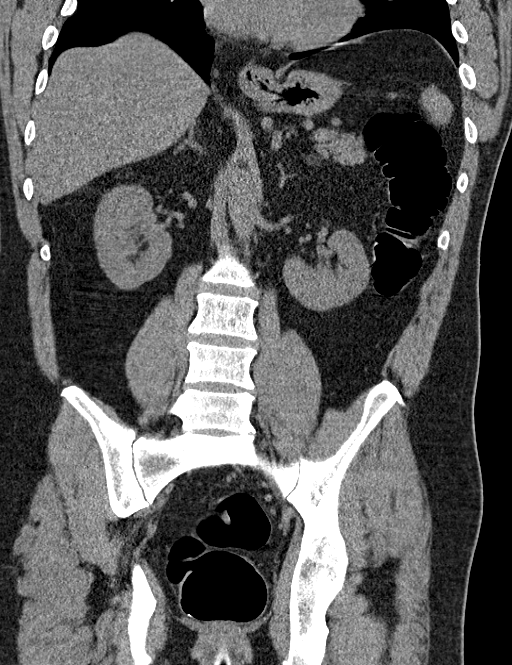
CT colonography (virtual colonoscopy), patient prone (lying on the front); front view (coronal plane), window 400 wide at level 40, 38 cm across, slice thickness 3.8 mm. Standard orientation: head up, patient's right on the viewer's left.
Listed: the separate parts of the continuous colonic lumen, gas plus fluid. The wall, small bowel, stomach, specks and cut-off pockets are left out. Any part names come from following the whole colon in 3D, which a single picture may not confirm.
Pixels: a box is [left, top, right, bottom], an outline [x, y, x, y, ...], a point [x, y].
5 separate pieces of colon lumen.
1. Rectum: [169, 552, 265, 619]; 4.7 cm wide; gas only.
2. Rectum: [173, 541, 199, 555]; 1.0 cm wide; gas-filled, no fluid.
3. Rectosigmoid region, near the midline: outline [237, 495, 250, 497, 263, 513, 269, 526, 265, 541, 255, 547, 235, 544, 219, 545, 206, 541, 201, 534, 205, 527, 216, 523, 226, 529, 233, 528, 228, 505, 224, 503]; 2.7 cm wide; no fluid.
4. Descending colon running into the left colic (splenic) flexure, on the patient's left: outline [385, 116, 412, 116, 412, 123, 420, 123, 438, 137, 439, 144, 431, 147, 444, 152, 443, 164, 430, 163, 427, 167, 445, 169, 439, 174, 447, 174, 450, 181, 447, 195, 443, 196, 445, 202, 440, 209, 433, 207, 436, 213, 427, 216, 428, 224, 420, 232, 387, 222, 391, 209, 405, 211, 391, 197, 391, 182, 399, 174, 386, 175, 384, 168, 392, 161, 386, 159, 382, 163, 376, 155, 391, 136, 374, 148, 369, 144, 366, 129, 373, 118]; 3.5 cm wide; gas only.
5. Descending colon, on the patient's left: outline [380, 234, 397, 240, 406, 250, 414, 250, 419, 256, 418, 263, 410, 259, 405, 262, 406, 268, 415, 270, 415, 272, 412, 276, 406, 278, 395, 292, 389, 294, 384, 294, 377, 288, 378, 285, 388, 284, 389, 282, 373, 276, 373, 268, 378, 265, 376, 247, 384, 242, 378, 238]; 2.2 cm wide; filled with gas.